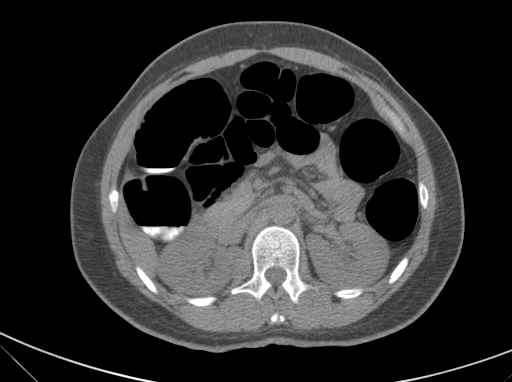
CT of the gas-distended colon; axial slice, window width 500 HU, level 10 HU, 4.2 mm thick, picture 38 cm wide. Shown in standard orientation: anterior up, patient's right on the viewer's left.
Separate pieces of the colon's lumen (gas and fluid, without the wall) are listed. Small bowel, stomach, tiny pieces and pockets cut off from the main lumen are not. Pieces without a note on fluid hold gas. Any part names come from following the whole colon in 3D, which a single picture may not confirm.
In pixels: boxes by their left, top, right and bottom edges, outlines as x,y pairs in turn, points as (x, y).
Patient supine (lying on the back): fluid settles along the posterior wall.
Level: about 12 cm above the iliac crests. 5 separate pieces of colon lumen.
1. Hepatic flexure running into the ascending colon, on the patient's right: (l=125, t=177, r=188, b=239); 3.5 cm wide; 15% of it is fluid, near 190 HU, up to 13 mm deep, fluid at (l=141, t=223, r=185, b=239).
2. Transverse colon running into the hepatic flexure, on the patient's right: outline (198,80,213,81,223,94,228,107,223,125,212,135,192,136,170,170,147,170,139,160,135,143,138,131,147,122,147,114,172,91); 4.0 cm wide; under 5% fluid, tagged bright, near 330 HU, up to 5 mm deep, fluid at (l=145, t=166, r=172, b=172).
3. Transverse colon, on the patient's left: (l=297, t=75, r=352, b=121); 3.1 cm wide.
4. Transverse colon near the splenic flexure, on the patient's left: (l=341, t=124, r=398, b=181); 4.0 cm wide.
5. Descending colon, on the patient's left: (l=367, t=181, r=416, b=239); 3.3 cm wide.